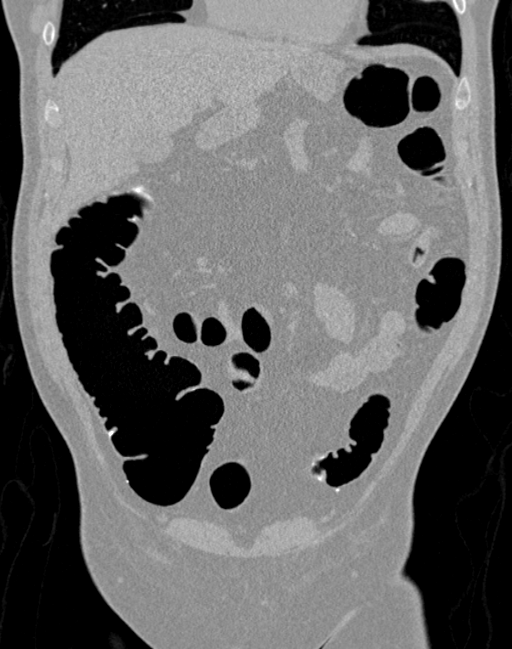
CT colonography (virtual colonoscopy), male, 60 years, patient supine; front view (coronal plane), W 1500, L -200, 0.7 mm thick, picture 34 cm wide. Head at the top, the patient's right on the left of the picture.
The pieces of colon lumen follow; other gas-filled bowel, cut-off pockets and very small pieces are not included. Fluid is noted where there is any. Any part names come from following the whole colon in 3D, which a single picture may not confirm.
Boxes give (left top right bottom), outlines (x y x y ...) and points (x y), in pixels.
The open lumen of the colon shows in 7 places.
1. Loop of colon, on the patient's right: outline (137 185 146 188 149 207 126 218 137 232 126 247 114 243 124 250 122 259 109 265 95 257 106 270 95 274 116 273 118 285 128 289 115 311 129 303 138 307 141 322 126 334 146 329 140 339 150 337 156 344 143 352 149 361 163 351 164 365 180 357 199 372 199 382 174 399 207 389 223 406 218 421 209 425 212 439 192 483 168 505 144 499 129 483 124 463 149 455 121 454 111 433 118 427 106 427 108 417 100 415 96 397 80 381 59 330 51 270 52 254 64 247 56 241 61 228 81 219 83 208 106 204); 4.8 cm wide; under 5% fluid, tagged (340 HU), fluid at (134 185 146 190).
2. Loop of colon, near the midline: (210 463 249 508); 2.6 cm wide.
3. Loop of colon, on the patient's left: outline (376 395 386 397 389 405 386 408 387 424 382 429 379 447 370 453 369 462 356 477 339 485 329 484 327 470 320 467 320 462 329 453 333 458 338 458 341 448 348 453 352 451 351 445 357 444 350 437 352 419 364 403); 2.1 cm wide.
4. Loop of colon, on the patient's left: (344 64 408 127); 3.5 cm wide.
5. Loop of colon, on the patient's left: (398 128 444 169); 2.4 cm wide.
6. Loop of colon, on the patient's left: (412 77 439 111); 1.7 cm wide.
7. Loop of colon, on the patient's left: (416 258 464 327); 2.5 cm wide.